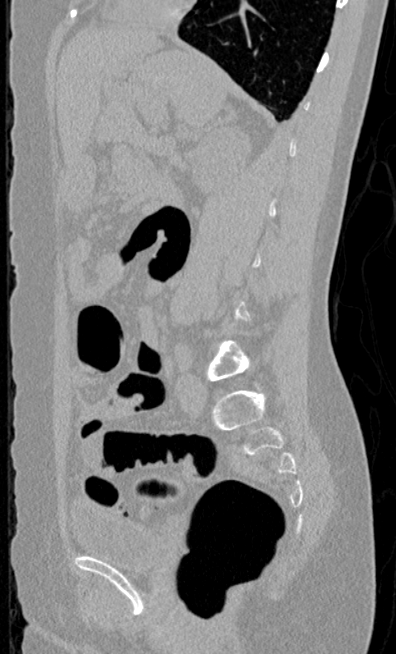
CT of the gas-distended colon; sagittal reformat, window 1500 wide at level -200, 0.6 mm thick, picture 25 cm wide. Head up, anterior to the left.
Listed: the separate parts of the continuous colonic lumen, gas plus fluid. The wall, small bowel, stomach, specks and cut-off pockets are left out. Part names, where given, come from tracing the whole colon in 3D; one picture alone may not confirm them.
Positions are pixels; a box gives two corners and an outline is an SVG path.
The fluid lies against the anterior wall of the bowel, so the patient is prone (face down).
The plane lies 3 cm left of the midline. 5 separate pieces of colon lumen.
Transverse colon at x1=70 y1=306 x2=121 y2=370: 2.7 cm wide, almost all gas. Sigmoid colon at outline M115 431L154 435L155 438L181 434L202 436L213 445V467L202 475L190 452L175 461L168 448L164 460L158 458L142 464L137 457L133 466H126L120 471L113 464H107L104 456L91 460L82 455L81 447L87 439L100 436L103 440L107 433Z: 2.1 cm wide, fluid fills about 15%, untagged (10 HU), up to 14 mm deep, fluid at x1=81 y1=436 x2=103 y2=460. Sigmoid colon at x1=86 y1=476 x2=117 y2=505: 1.3 cm wide, filled with gas. Sigmoid colon at x1=140 y1=483 x2=166 y2=494: 0.7 cm wide, filled with gas. Rectum at outline M229 480L272 499L283 514L284 528L259 574L228 586L220 611L202 617L180 597L178 570L182 558L190 552L188 532L199 500L213 486Z: 5.4 cm wide, no fluid.